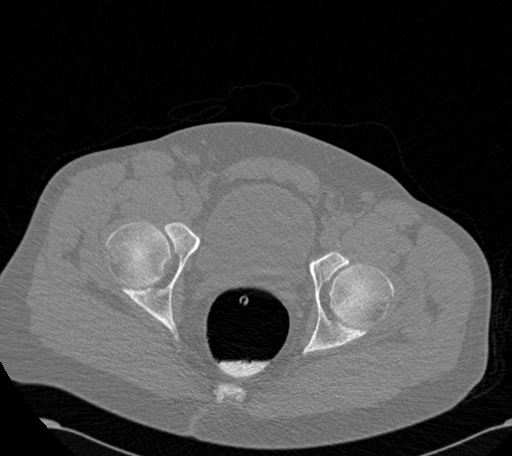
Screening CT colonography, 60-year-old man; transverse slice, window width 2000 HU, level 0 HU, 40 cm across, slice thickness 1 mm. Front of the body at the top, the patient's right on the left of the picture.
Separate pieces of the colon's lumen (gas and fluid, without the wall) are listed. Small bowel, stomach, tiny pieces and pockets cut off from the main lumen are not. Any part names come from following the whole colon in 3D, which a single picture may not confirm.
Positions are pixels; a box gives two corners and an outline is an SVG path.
The fluid lies against the back wall of the bowel, so the patient is supine (face up).
Height: about 15 cm below the iliac crests. The open lumen of the colon shows in one place.
1. Colonic loop, near the midline: x1=207 y1=289 x2=288 y2=377; 6.0 cm wide; fluid fills about 15%, tagged bright, near 560 HU, up to 15 mm deep, fluid at x1=218 y1=359 x2=269 y2=377.